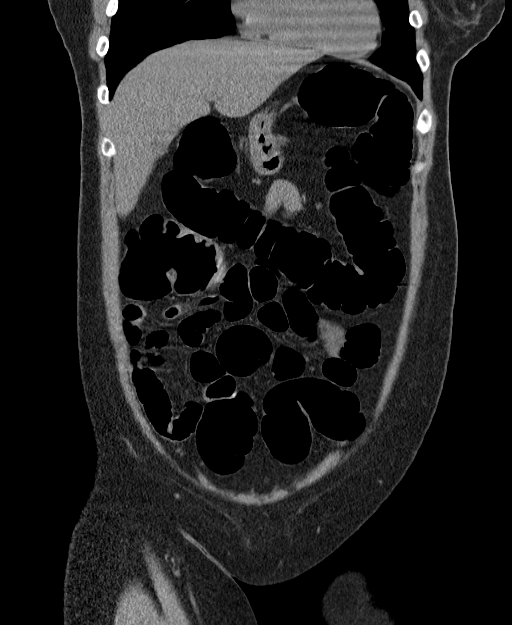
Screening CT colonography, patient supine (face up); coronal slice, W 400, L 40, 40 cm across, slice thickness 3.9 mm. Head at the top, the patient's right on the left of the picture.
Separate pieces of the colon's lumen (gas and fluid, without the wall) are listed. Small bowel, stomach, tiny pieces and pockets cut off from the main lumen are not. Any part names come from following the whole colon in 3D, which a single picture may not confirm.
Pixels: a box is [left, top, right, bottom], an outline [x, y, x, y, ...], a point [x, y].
Colon lumen: 13 pieces.
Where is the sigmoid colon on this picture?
On the patient's right, [197, 396, 255, 472], 3.8 cm wide, gas only; near the midline, [217, 327, 269, 374], 3.2 cm wide, no fluid; on the patient's left, outline [310, 379, 352, 394, 358, 403, 355, 414, 361, 416, 361, 427, 352, 436, 329, 436, 315, 427, 310, 412, 295, 396, 295, 404, 306, 420, 309, 443, 301, 458, 281, 459, 263, 436, 263, 419, 269, 415, 266, 397, 283, 384], 3.5 cm wide, gas only.
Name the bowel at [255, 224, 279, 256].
Transverse colon, 1.1 cm wide, filled with gas.
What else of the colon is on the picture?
Cecum near the ascending colon, on the patient's right, outline [154, 215, 160, 218, 161, 236, 170, 231, 172, 223, 177, 228, 174, 239, 190, 236, 195, 245, 201, 243, 208, 251, 213, 248, 210, 272, 195, 290, 178, 290, 180, 270, 175, 265, 161, 270, 169, 289, 161, 295, 144, 299, 123, 290, 121, 277, 131, 247, 130, 236, 142, 243, 142, 225], 3.1 cm wide, filled with gas.
Transverse colon near the right colic (hepatic) flexure, on the patient's right, outline [174, 172, 188, 175, 201, 190, 214, 191, 216, 195, 227, 192, 246, 206, 247, 213, 234, 240, 225, 241, 220, 237, 225, 222, 215, 235, 208, 236, 180, 221, 168, 208, 164, 199, 164, 181, 168, 174], 3.2 cm wide, gas-filled, no fluid.
Right colic (hepatic) flexure running into the ascending colon, on the patient's right, [174, 119, 235, 177], 3.4 cm wide, gas only.
Transverse colon, near the midline, outline [253, 214, 259, 216, 262, 222, 260, 228, 250, 245, 240, 245, 238, 239, 241, 235, 245, 224], 1.2 cm wide, gas-filled, no fluid.
Transverse colon, on the patient's left, outline [357, 187, 363, 188, 379, 211, 377, 221, 389, 224, 394, 242, 386, 251, 399, 252, 403, 273, 399, 281, 391, 283, 395, 290, 388, 299, 372, 306, 367, 301, 363, 309, 350, 313, 342, 308, 342, 301, 337, 308, 323, 299, 313, 301, 308, 291, 316, 285, 315, 280, 299, 285, 271, 255, 283, 232, 291, 229, 314, 237, 314, 241, 326, 242, 329, 255, 321, 261, 322, 268, 336, 261, 344, 268, 351, 266, 363, 277, 364, 269, 349, 250, 331, 206, 334, 196], 3.4 cm wide, no fluid.
Splenic flexure running into the transverse colon, on the patient's left, outline [335, 64, 350, 68, 351, 77, 356, 72, 362, 72, 392, 88, 380, 95, 373, 112, 375, 99, 369, 101, 365, 122, 329, 125, 311, 116, 307, 100, 301, 103, 300, 93, 307, 79], 4.1 cm wide, gas-filled, no fluid.
Transverse colon, on the patient's left, [328, 150, 346, 163], 0.9 cm wide, no fluid.
Transverse colon, on the patient's left, [328, 161, 359, 189], 1.6 cm wide, gas-filled, no fluid.
Descending colon running into the splenic flexure, on the patient's left, [353, 92, 411, 187], 3.1 cm wide, gas-filled, no fluid.